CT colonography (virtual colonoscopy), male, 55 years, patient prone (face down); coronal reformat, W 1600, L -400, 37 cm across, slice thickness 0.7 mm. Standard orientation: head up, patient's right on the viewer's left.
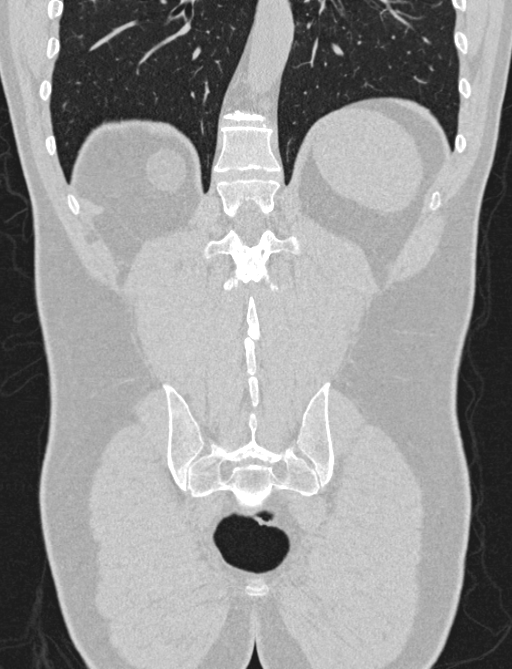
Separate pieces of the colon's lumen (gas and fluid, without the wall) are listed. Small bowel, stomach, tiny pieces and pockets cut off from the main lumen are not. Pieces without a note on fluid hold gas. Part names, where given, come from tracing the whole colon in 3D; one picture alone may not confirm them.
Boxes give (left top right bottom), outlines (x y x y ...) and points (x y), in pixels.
The open lumen of the colon shows in one place.
1. Rectum, near the midline: (214 515 288 572); 3.4 cm wide.